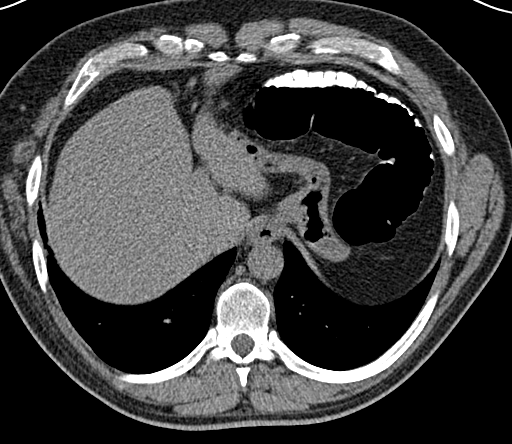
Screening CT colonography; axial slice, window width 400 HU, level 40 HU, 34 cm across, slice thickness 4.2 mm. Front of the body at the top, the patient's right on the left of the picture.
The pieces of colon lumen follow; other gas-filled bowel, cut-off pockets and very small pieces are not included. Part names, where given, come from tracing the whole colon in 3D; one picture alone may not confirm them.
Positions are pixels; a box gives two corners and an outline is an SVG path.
Patient prone (lying on the front): fluid settles along the anterior wall.
The slice lies about 23 cm above the top of the iliac crests. One piece of colon lumen.
| Part | Side | Place | Width | Content |
| --- | --- | --- | --- | --- |
| splenic flexure running into the transverse colon | on the patient's left | outline M297 70L348 74L371 87L373 99L384 94L404 105L406 114L413 116V127L422 131L429 147L431 173L412 211L396 225L388 217L384 219L383 228L393 230L387 239L353 242L336 228L334 215L340 199L348 192L359 191L375 168L394 166L398 160L394 155L384 158L379 154L383 148L380 145L370 151L318 131L314 127L315 106L305 131L292 137H268L255 127L258 94L264 85Z | 3.9 cm | about 10% fluid, contrast-tagged, about 590 HU, up to 15 mm deep, fluid at x1=264 y1=70 x2=373 y2=92 and x1=377 y1=94 x2=404 y2=107 |